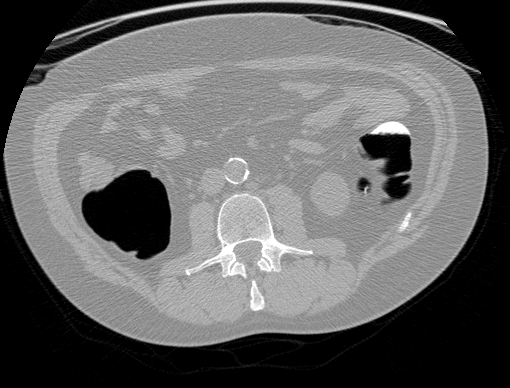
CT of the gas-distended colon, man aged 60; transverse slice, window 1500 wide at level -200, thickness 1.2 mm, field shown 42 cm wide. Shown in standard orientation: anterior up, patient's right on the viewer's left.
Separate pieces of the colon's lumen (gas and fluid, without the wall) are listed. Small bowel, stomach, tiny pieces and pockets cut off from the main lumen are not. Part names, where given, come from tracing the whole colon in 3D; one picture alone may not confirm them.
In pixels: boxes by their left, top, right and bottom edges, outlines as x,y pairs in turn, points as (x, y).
The fluid lies against the anterior wall of the bowel, so the patient is prone (lying on the front).
Level: about 5 cm above the top of the iliac crests. The open lumen of the colon shows in 3 places.
Cecum near the ascending colon, on the patient's right, at (l=82, t=170, r=170, b=258): 5.8 cm wide, filled with gas. Descending colon, on the patient's left, at (l=361, t=121, r=410, b=174): 2.9 cm wide, about 25% fluid, tagged bright, near 680 HU, up to 13 mm deep, fluid at (l=368, t=121, r=408, b=136). Descending colon, on the patient's left, at (l=386, t=176, r=408, b=197): 1.4 cm wide, filled with gas.
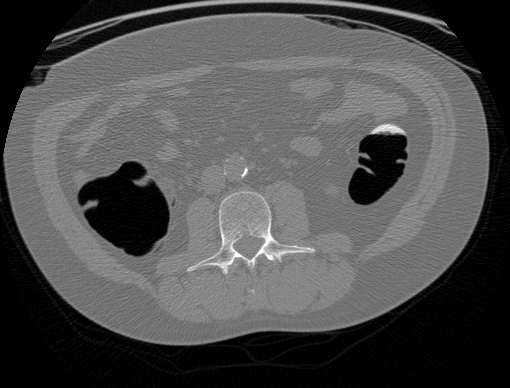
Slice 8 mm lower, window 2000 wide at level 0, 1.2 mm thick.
Colon lumen: 2 pieces.
Cecum near the ascending colon, on the patient's right, at outline (129,162,145,170,140,177,130,180,138,187,153,182,168,211,165,233,140,255,126,252,89,223,85,212,98,205,97,198,89,198,83,204,79,201,84,185,114,174): 5.2 cm wide, filled with gas. Descending colon, on the patient's left, at outline (384,124,397,126,404,132,406,143,402,150,406,157,394,160,397,164,404,165,402,172,375,200,369,203,356,202,349,192,355,171,361,168,375,175,368,166,359,162,360,157,369,161,371,159,367,152,359,151,360,143,369,132): 3.0 cm wide, fluid fills about 10%, tagged bright, near 660 HU, up to 10 mm deep, fluid at (l=369, t=124, r=404, b=135).
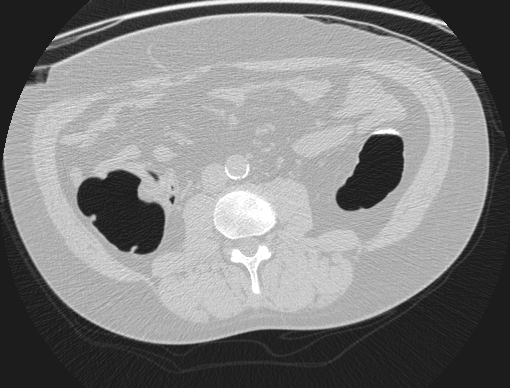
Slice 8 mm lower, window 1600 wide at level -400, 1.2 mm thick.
The open lumen of the colon shows in 2 places.
Cecum near the ascending colon, on the patient's right, at outline (115,171,138,178,137,198,162,209,162,234,156,247,148,252,135,252,137,244,128,250,120,249,94,224,97,215,85,214,78,204,79,188,84,181,104,180): 4.1 cm wide, gas only. Descending colon, on the patient's left, at outline (383,129,396,131,402,142,402,170,397,184,369,207,341,207,336,198,339,189,354,174,367,140,374,136,375,131): 3.6 cm wide, about 5% fluid, contrast-tagged, about 490 HU, up to 7 mm deep, fluid at (l=374, t=129, r=398, b=136).